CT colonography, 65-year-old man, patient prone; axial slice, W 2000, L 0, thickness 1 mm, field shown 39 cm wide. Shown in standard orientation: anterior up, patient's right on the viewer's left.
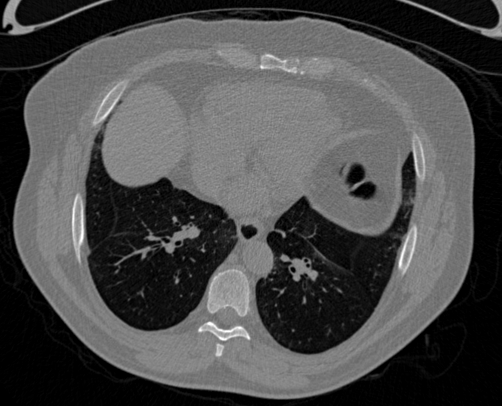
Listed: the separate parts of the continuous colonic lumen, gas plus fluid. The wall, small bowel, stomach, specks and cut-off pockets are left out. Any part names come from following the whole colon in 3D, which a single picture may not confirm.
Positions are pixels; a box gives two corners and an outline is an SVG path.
Level: about 26 cm above the iliac crests. 2 separate pieces of colon lumen.
| Part | Side | Place | Width | Content |
| --- | --- | --- | --- | --- |
| splenic flexure | on the patient's left | x1=348 y1=166 x2=363 y2=183 | 1.0 cm | gas only |
| splenic flexure | on the patient's left | x1=352 y1=183 x2=374 y2=197 | 1.0 cm | gas only |
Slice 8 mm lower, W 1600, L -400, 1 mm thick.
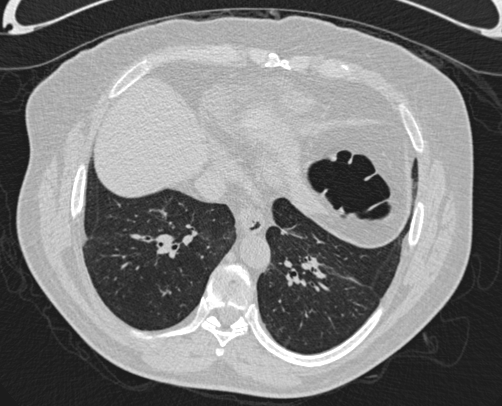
Colon lumen: one piece.
| Part | Side | Place | Width | Content |
| --- | --- | --- | --- | --- |
| splenic flexure | on the patient's left | outline M341 151L350 153L346 162L348 165L355 155L364 156L370 162L374 171L366 175L362 179L364 181L375 175L383 180L388 196L370 205L364 212L385 202L388 211L384 215L361 218L355 211L346 212L342 205L335 208L326 196L327 187L321 191L313 187L308 174L311 166L322 160L335 162Z | 2.8 cm | gas-filled, no fluid |
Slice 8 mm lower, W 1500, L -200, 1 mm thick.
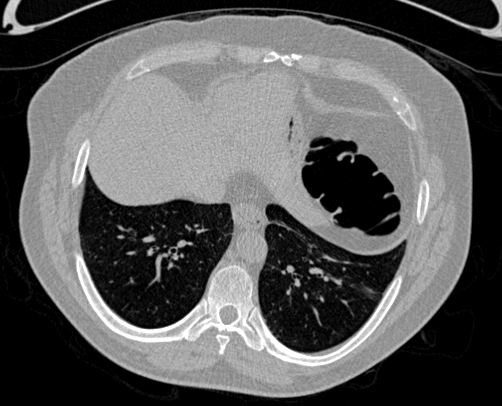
The open lumen of the colon shows in one place.
| Part | Side | Place | Width | Content |
| --- | --- | --- | --- | --- |
| splenic flexure running into the transverse colon | on the patient's left | outline M322 138L353 142L355 151L343 150L335 156L336 160L350 156L352 164L355 155L365 156L376 167L371 175L381 173L389 181L393 190L385 192L382 198L394 195L399 209L376 225L398 215L393 230L369 234L357 226H342L334 217L343 211L342 207L338 205L330 211L321 203L323 192L314 197L308 191L302 170L314 163L306 160L309 152L329 145L311 146L314 140Z | 3.6 cm | filled with gas |